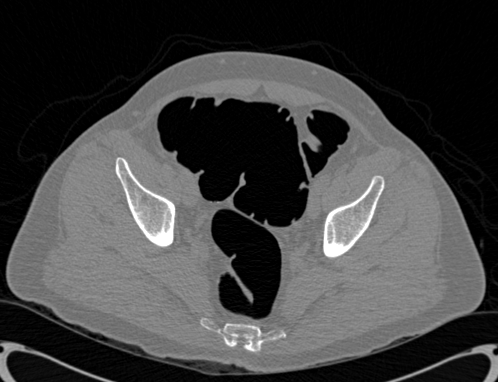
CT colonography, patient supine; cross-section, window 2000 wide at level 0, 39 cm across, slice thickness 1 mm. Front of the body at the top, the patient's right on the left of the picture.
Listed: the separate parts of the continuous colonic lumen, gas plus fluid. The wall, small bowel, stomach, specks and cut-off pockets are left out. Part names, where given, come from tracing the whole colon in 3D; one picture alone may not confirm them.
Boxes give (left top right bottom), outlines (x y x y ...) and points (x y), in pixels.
Level: about 10 cm below the top of the iliac crests. 3 separate pieces of colon lumen.
Loop of colon, across the midline, at (158 97 308 225): 5.5 cm wide, filled with gas. Loop of colon, near the midline, at (212 210 280 317): 3.5 cm wide, gas-filled, no fluid. Loop of colon, on the patient's left, at outline (314 110 331 113 339 117 346 123 348 130 344 141 336 145 336 149 326 158 322 168 312 176 302 143 305 143 315 153 320 150 322 145 322 142 310 130 307 123 308 117 311 120 314 119 312 112): 2.4 cm wide, filled with gas.